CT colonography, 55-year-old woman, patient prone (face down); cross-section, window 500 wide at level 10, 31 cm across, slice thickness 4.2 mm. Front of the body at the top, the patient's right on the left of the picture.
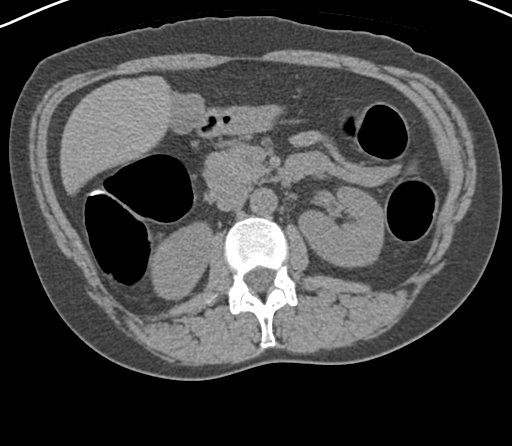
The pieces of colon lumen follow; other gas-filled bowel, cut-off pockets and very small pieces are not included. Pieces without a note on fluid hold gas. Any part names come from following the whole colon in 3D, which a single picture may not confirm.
Positions are pixels; a box gives two corners and an outline is an SVG path.
Level: about 8 cm above the top of the iliac crests. 4 separate pieces of colon lumen.
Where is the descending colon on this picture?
On the patient's left, x1=388 y1=183 x2=432 y2=238, 2.6 cm wide.
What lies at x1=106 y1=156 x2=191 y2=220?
Hepatic flexure, 3.6 cm wide.
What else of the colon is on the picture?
Hepatic flexure running into the ascending colon, on the patient's right, x1=86 y1=198 x2=148 y2=281, 3.1 cm wide.
Transverse colon, on the patient's left, x1=360 y1=107 x2=405 y2=157, 2.5 cm wide.